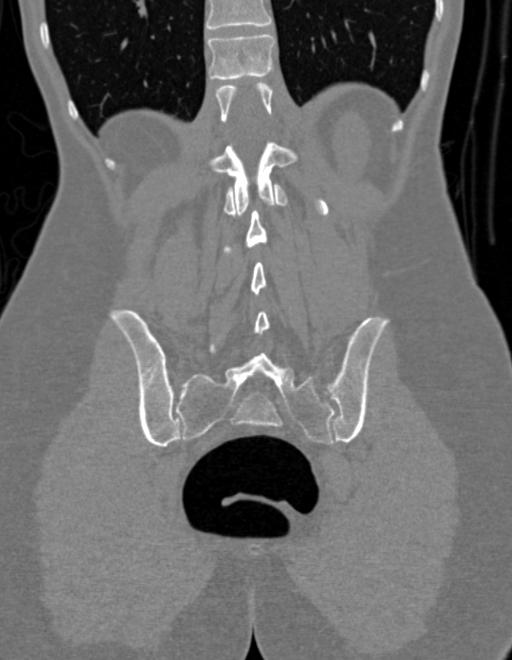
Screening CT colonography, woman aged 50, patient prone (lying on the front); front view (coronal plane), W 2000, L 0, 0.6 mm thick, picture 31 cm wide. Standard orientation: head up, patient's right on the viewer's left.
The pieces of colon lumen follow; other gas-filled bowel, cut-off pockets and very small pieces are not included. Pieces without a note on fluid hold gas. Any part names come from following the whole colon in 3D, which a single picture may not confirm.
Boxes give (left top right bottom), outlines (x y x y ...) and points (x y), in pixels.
The open lumen of the colon shows in one place.
1. Stretch from the rectum to the sigmoid colon, across the midline: (183 436 317 537); 3.5 cm wide.